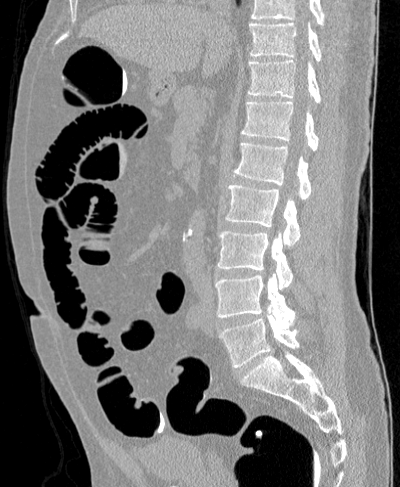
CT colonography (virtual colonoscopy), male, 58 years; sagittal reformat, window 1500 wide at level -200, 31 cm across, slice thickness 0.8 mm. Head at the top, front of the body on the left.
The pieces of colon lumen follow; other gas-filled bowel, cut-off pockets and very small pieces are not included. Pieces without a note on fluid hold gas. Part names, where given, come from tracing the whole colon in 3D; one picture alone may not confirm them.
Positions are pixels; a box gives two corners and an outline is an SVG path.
The fluid lies against the posterior wall of the bowel, so the patient is supine (face up).
The plane lies in the midline. Colon lumen: 6 pieces.
Transverse colon at x1=63 y1=46 x2=126 y2=103: 3.5 cm wide, 5% of it is fluid, tagged (1020 HU), up to 4 mm deep, fluid at x1=122 y1=72 x2=126 y2=92. Transverse colon at x1=64 y1=90 x2=83 y2=105: 0.7 cm wide. Sigmoid colon at x1=98 y1=367 x2=120 y2=380: 0.6 cm wide. Sigmoid colon at outline M121 377H125L132 388L128 397L135 399L133 403L135 409H139L142 402L145 404L151 402L155 405L158 413L163 416L164 426L161 432L150 436L127 435L110 421L99 399L98 389Z: 2.3 cm wide, fluid fills about 5%, contrast-tagged, about 1580 HU, up to 9 mm deep, fluid at x1=153 y1=416 x2=164 y2=433. Rectum near the sigmoid colon at outline M187 358L198 359L208 369V384L195 405L194 413H198L210 399L234 403L245 418L234 434L208 431L192 435L179 432L171 425L167 397L179 383V375L184 370V366L178 362Z: 2.6 cm wide. Rectum at x1=235 y1=416 x2=320 y2=486: 4.5 cm wide, fluid fills about 5%, tagged (790 HU), up to 8 mm deep, fluid at x1=311 y1=450 x2=320 y2=484.